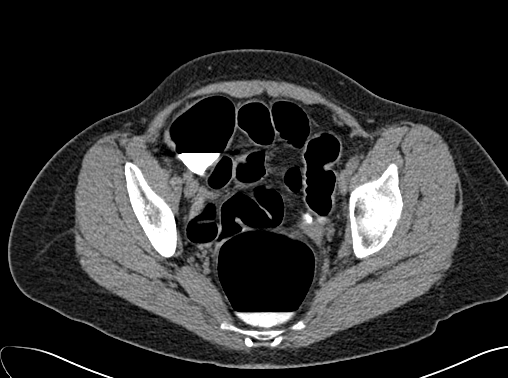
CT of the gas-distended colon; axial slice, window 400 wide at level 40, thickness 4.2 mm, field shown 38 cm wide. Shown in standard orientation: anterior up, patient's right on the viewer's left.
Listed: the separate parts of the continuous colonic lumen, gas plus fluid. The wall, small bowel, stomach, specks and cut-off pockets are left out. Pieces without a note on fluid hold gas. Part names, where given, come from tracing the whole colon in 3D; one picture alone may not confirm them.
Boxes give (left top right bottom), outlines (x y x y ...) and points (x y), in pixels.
The fluid lies against the back wall of the bowel, so the patient is supine (lying on the back).
Level: about 11 cm below the top of the iliac crests. Colon lumen: 3 pieces.
1. Cecum, on the patient's right: (173 97 233 173); 3.9 cm wide; about 20% fluid, tagged (1390 HU), up to 17 mm deep, fluid at (179 151 218 173).
2. Rectum near the sigmoid colon, near the midline: (219 233 313 327); 6.0 cm wide; fluid fills about 10%, contrast-tagged, about 290 HU, up to 14 mm deep, fluid at (234 309 295 327).
3. Sigmoid colon, on the patient's left: (305 135 338 214); 1.8 cm wide.